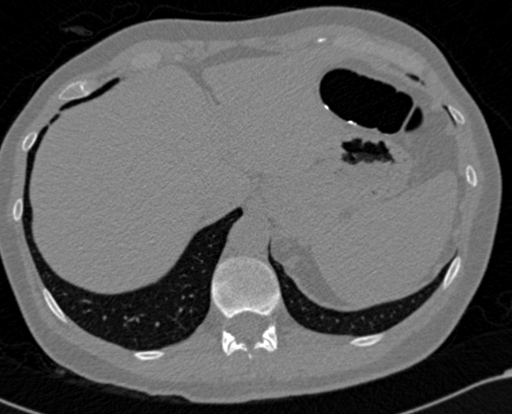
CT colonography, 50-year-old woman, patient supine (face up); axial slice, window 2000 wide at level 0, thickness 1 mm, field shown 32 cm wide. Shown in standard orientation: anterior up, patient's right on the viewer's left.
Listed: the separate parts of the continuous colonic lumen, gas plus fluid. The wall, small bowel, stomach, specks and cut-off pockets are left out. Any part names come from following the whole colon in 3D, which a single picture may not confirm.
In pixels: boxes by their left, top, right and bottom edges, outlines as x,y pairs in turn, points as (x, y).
Level: about 17 cm above the top of the iliac crests. 2 separate pieces of colon lumen.
| Part | Side | Place | Width | Content |
| --- | --- | --- | --- | --- |
| splenic flexure | on the patient's left | outline (338,69,389,85,396,93,403,93,411,99,411,106,396,131,383,132,376,126,368,127,345,119,323,101,321,81,327,73) | 2.9 cm | gas, with bright residue at its wall |
| splenic flexure | on the patient's left | (l=406, t=108, r=421, b=129) | 0.6 cm | no fluid |